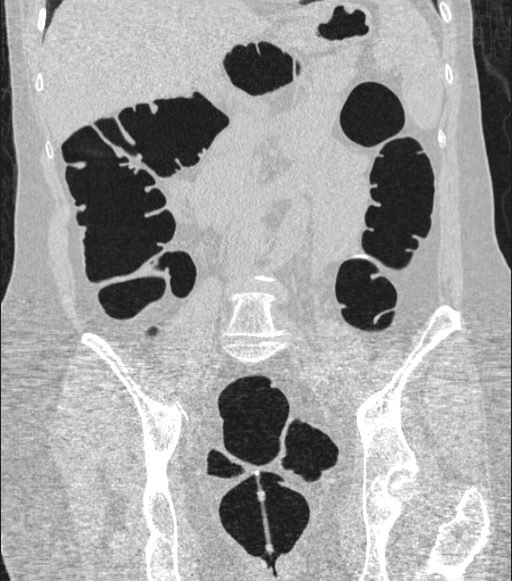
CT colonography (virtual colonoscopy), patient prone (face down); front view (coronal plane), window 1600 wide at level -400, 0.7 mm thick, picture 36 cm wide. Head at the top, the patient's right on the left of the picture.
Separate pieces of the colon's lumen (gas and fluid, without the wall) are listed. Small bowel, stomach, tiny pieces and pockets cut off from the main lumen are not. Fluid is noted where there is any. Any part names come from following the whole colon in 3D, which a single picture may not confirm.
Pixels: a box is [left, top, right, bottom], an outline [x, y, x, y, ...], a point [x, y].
10 separate pieces of colon lumen.
Ascending colon near the cecum, on the patient's right, at outline [86, 126, 117, 158, 127, 159, 118, 164, 120, 167, 133, 169, 134, 175, 142, 169, 152, 177, 154, 183, 145, 185, 143, 190, 148, 193, 157, 189, 165, 201, 143, 216, 148, 218, 166, 210, 174, 221, 171, 238, 157, 241, 155, 245, 161, 249, 133, 271, 96, 281, 90, 280, 86, 271, 87, 226, 77, 218, 87, 206, 76, 204, 66, 179, 68, 166, 82, 169, 87, 163, 67, 162, 62, 149, 72, 135]: 4.7 cm wide. Transverse colon running into the right colic (hepatic) flexure, on the patient's right, at outline [195, 92, 228, 121, 209, 145, 196, 153, 197, 162, 183, 165, 175, 157, 179, 168, 175, 167, 169, 175, 159, 175, 142, 160, 141, 152, 131, 154, 108, 139, 96, 125, 101, 119, 113, 119, 123, 139, 133, 147, 136, 141, 119, 118, 122, 110, 131, 108, 134, 113, 137, 105, 145, 103, 154, 115, 159, 108, 154, 101, 192, 99]: 4.1 cm wide. Cecum near the ascending colon, on the patient's right, at [99, 277, 164, 317]: 2.5 cm wide. Sigmoid colon near the rectum, near the midline, at [219, 376, 288, 464]: 4.3 cm wide. Rectum, near the midline, at outline [262, 472, 279, 476, 282, 480, 276, 481, 279, 486, 299, 493, 308, 508, 308, 519, 298, 538, 287, 552, 276, 556, 275, 574, 263, 554, 249, 553, 226, 530, 219, 511, 223, 497, 254, 476, 265, 541, 263, 553, 268, 556, 275, 553, 265, 506, 267, 490, 260, 482]: 2.9 cm wide. Transverse colon, near the midline, at [224, 42, 291, 95]: 2.8 cm wide. Sigmoid colon, on the patient's left, at [283, 421, 337, 480]: 3.1 cm wide. Descending colon near the sigmoid colon, on the patient's left, at [336, 259, 396, 330]: 2.7 cm wide, gas, with bright residue at its wall. Splenic flexure, on the patient's left, at [340, 82, 403, 146]: 4.0 cm wide. Transverse colon, on the patient's left, at [362, 138, 433, 267]: 3.9 cm wide.